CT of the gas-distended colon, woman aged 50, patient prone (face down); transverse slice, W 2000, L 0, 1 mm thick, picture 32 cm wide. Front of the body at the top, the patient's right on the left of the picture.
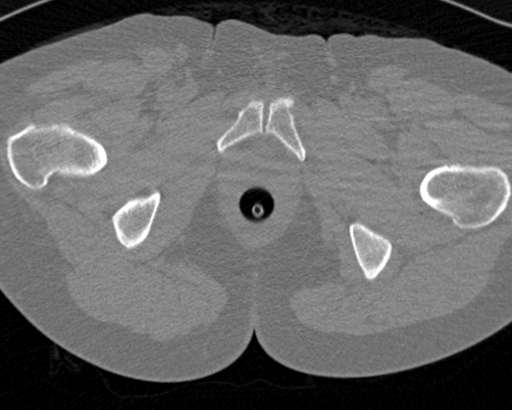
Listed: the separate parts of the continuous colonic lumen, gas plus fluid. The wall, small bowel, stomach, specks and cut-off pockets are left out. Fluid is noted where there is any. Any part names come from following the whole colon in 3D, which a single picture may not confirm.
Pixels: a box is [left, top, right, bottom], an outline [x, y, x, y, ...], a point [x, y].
The slice lies about 19 cm below the iliac crests. One piece of colon lumen.
1. Rectum, near the midline: outline [250, 190, 263, 191, 270, 196, 272, 200, 272, 208, 266, 216, 262, 217, 265, 210, 262, 204, 258, 201, 256, 201, 251, 206, 250, 210, 253, 216, 252, 218, 246, 216, 241, 210, 241, 198, 246, 192]; 0.9 cm wide.